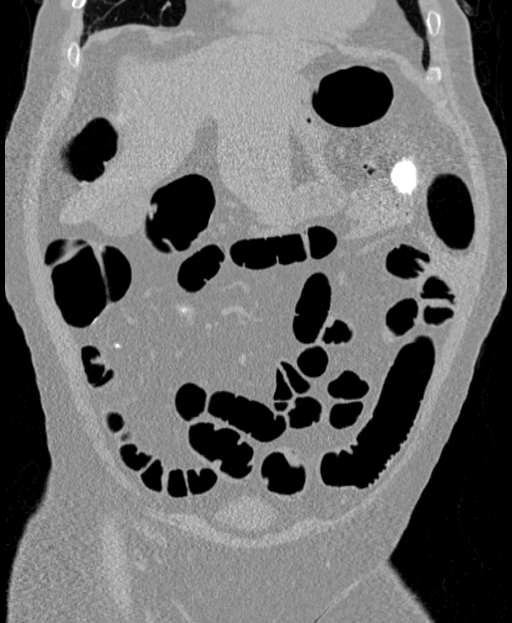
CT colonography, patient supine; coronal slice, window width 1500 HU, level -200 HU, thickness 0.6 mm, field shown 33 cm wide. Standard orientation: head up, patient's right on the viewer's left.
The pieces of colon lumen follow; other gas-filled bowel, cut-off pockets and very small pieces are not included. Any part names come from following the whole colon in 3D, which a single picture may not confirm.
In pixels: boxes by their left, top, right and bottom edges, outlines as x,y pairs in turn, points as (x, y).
The open lumen of the colon shows in 11 places.
1. Loop of colon, on the patient's right: (l=45, t=241, r=62, b=263); 0.8 cm wide; filled with gas.
2. Loop of colon, on the patient's right: (l=52, t=247, r=106, b=326); 3.2 cm wide; gas only.
3. Loop of colon, on the patient's right: (l=66, t=118, r=116, b=180); 2.4 cm wide; gas-filled, no fluid.
4. Loop of colon, on the patient's right: (l=103, t=247, r=130, b=300); 1.6 cm wide; no fluid.
5. Loop of colon, on the patient's right: (l=147, t=174, r=214, b=251); 3.5 cm wide; gas-filled, no fluid.
6. Loop of colon, near the midline: outline (198,423,212,424,214,432,226,428,237,433,239,437,235,443,237,445,245,443,252,450,251,457,246,463,248,468,250,466,250,470,237,478,221,469,223,461,220,458,211,460,195,449,190,442,189,432,190,428); 1.8 cm wide; gas only.
7. Loop of colon, near the midline: (l=262, t=453, r=304, b=494); 1.8 cm wide; gas only.
8. Loop of colon, on the patient's left: (l=313, t=67, r=392, b=126); 3.7 cm wide; gas only.
9. Loop of colon, on the patient's left: outline (419,337,430,340,433,363,406,438,389,455,372,483,369,481,363,488,354,484,326,484,321,473,324,456,338,456,342,450,354,453,351,445,357,446,358,435,373,417,400,350); 2.6 cm wide; no fluid.
10. Loop of colon, on the patient's left: (l=391, t=159, r=416, b=193); 1.5 cm wide; fluid-filled, almost no gas, contrast-tagged, about 1720 HU.
11. Loop of colon, on the patient's left: (l=428, t=175, r=473, b=248); 2.8 cm wide; gas only.